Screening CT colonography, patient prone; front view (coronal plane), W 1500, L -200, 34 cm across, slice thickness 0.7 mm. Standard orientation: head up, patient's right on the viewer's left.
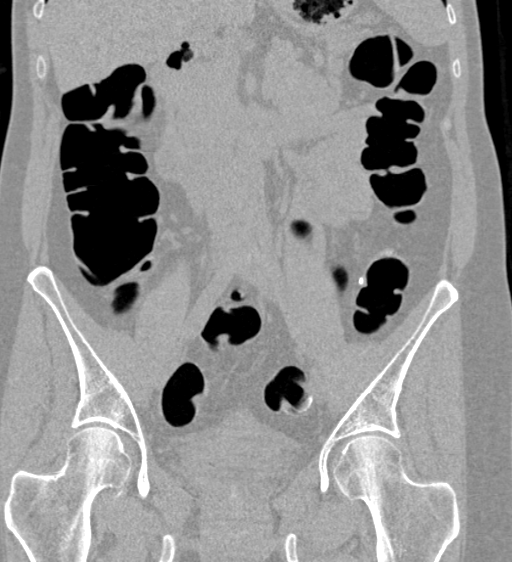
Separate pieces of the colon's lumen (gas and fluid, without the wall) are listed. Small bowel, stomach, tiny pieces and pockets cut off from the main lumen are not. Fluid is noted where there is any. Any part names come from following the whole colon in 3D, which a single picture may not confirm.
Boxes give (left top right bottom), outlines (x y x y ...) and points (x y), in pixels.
The open lumen of the colon shows in 14 places.
1. Ascending colon, on the patient's right: (61 124 158 284); 4.4 cm wide.
2. Hepatic flexure, on the patient's right: outline (127 64 137 64 145 74 143 81 135 86 130 99 131 105 124 116 115 117 116 106 112 102 97 118 69 119 65 115 62 105 65 94 87 85 91 95 95 96 95 84 99 84 117 68); 2.0 cm wide.
3. Cecum, on the patient's right: (115 283 135 309); 1.0 cm wide.
4. Hepatic flexure, on the patient's right: (142 86 153 116); 0.8 cm wide.
5. Sigmoid colon, on the patient's right: (163 364 202 425); 2.0 cm wide.
6. Sigmoid colon, near the midline: (202 307 260 343); 2.0 cm wide.
7. Sigmoid colon, near the midline: outline (290 366 295 367 302 372 302 374 295 376 292 380 302 389 301 396 296 404 292 404 285 397 281 396 278 401 278 408 273 409 266 402 265 390 285 367); 1.4 cm wide.
8. Left colic (splenic) flexure, on the patient's left: (350 35 392 87); 2.6 cm wide.
9. Junction of the sigmoid and descending colon, on the patient's left: outline (381 259 399 260 407 270 406 282 402 289 395 287 392 290 393 294 400 296 396 310 387 313 382 323 375 329 368 332 360 331 354 323 356 311 366 315 370 313 366 307 357 303 357 298 362 288 368 285 369 269); 2.1 cm wide.
10. Transverse colon near the left colic (splenic) flexure, on the patient's left: (362 97 423 169); 2.4 cm wide.
11. Transverse colon, on the patient's left: (370 169 425 206); 2.1 cm wide.
12. Transverse colon, on the patient's left: (395 210 414 222); 0.8 cm wide.
13. Left colic (splenic) flexure, on the patient's left: (396 39 411 63); 0.8 cm wide.
14. Left colic (splenic) flexure, on the patient's left: (397 61 435 93); 1.9 cm wide.